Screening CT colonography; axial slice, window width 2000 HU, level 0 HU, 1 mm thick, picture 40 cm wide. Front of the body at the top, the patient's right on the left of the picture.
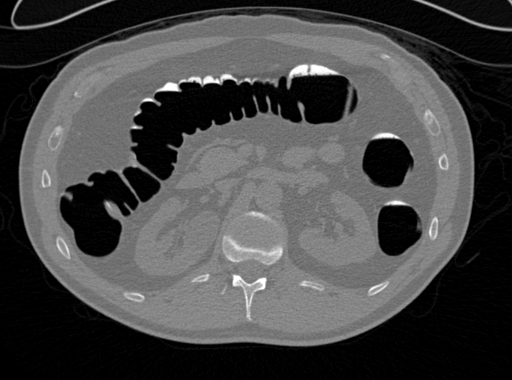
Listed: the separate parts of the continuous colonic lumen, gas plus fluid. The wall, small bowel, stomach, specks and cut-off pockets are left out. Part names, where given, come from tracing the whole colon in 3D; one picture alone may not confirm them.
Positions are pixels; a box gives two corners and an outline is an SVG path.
Patient prone (face down): fluid settles along the front wall.
The slice lies about 14 cm above the iliac crests. The open lumen of the colon shows in 5 places.
1. Hepatic flexure, on the patient's right: outline M108 171L117 174L137 204L133 209L124 201L122 204L129 212L125 215L114 201L103 199L104 209L119 223L120 231L110 252L93 255L78 246L74 229L62 215L61 198L71 202L73 193L67 188L78 184L91 187L94 181L88 179L92 174Z; 3.4 cm wide; filled with gas.
2. Transverse colon running into the hepatic flexure, on the patient's right: outline M129 167L139 169L153 178L159 184V187L155 193L144 201L141 200L123 172L126 168Z; 1.7 cm wide; no fluid.
3. Transverse colon near the hepatic flexure, across the midline: outline M302 64L323 66L347 80L339 119L309 122L297 100L301 119L293 121L282 116L278 102L273 112L267 94V109L261 111L253 94L254 115L247 116L242 106L239 119L230 110L228 121L212 119L204 129L182 131L179 146L167 143L176 157L166 178L137 159L131 130L143 126L134 118L143 103L162 104L155 94L167 83L180 93V80L191 77L228 74L274 88L284 77L289 90L290 73Z; 3.6 cm wide; 10% of it is fluid, contrast-tagged, about 950 HU, up to 12 mm deep, fluid at x1=290 y1=64 x2=339 y2=78, x1=182 y1=74 x2=254 y2=87 and x1=158 y1=83 x2=178 y2=91.
4. Transverse colon near the splenic flexure, on the patient's left: x1=363 y1=133 x2=412 y2=186; 3.5 cm wide; about 5% fluid, tagged (820 HU), up to 6 mm deep, fluid at x1=372 y1=133 x2=399 y2=140.
5. Descending colon, on the patient's left: x1=378 y1=200 x2=420 y2=254; 3.0 cm wide; 5% of it is fluid, contrast-tagged, about 650 HU, up to 5 mm deep, fluid at x1=385 y1=200 x2=408 y2=206.